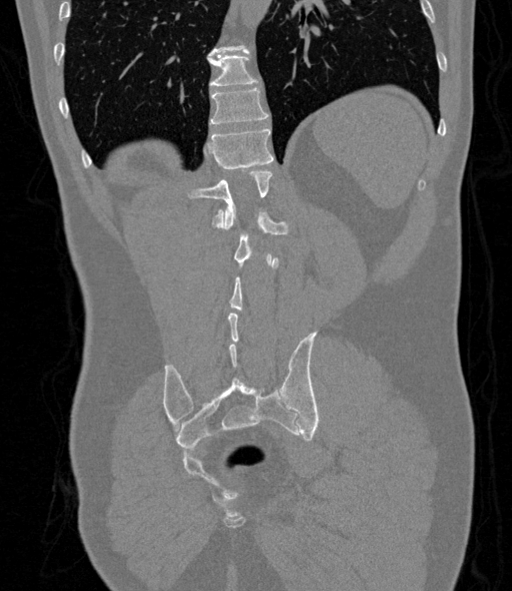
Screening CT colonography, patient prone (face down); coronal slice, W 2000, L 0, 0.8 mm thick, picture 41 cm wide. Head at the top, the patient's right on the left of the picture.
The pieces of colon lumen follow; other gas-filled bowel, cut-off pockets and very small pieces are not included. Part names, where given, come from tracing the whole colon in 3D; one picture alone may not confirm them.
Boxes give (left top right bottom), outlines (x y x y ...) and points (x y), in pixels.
The open lumen of the colon shows in one place.
1. Rectum near the sigmoid colon, near the midline: (228 447 262 464); 1.4 cm wide; filled with gas.